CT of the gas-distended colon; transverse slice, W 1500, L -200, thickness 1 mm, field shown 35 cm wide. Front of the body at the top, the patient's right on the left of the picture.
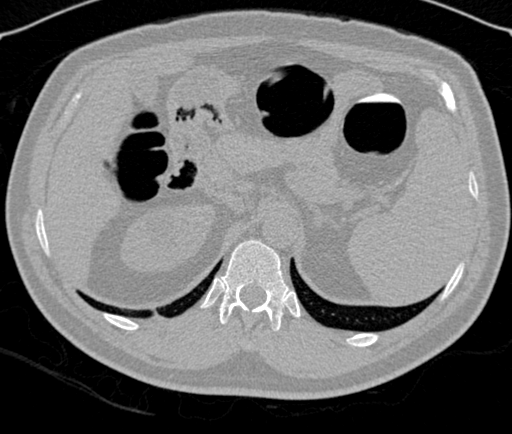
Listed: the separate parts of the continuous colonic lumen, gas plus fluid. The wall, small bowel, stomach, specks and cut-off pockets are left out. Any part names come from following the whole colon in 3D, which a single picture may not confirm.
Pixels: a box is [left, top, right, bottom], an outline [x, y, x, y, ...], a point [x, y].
Position: prone, as the fluid layers on the anterior side.
The slice lies about 16 cm above the top of the iliac crests. 4 separate pieces of colon lumen.
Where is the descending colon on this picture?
On the patient's left, [344, 94, 405, 152], 3.8 cm wide, 10% of it is fluid, tagged (650 HU), up to 7 mm deep, fluid at [358, 94, 398, 103].
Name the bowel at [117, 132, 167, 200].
Right colic (hepatic) flexure, 2.7 cm wide, filled with gas.
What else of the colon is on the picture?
Right colic (hepatic) flexure, on the patient's right, [133, 112, 157, 128], 1.0 cm wide, gas only.
Transverse colon, on the patient's left, [257, 65, 333, 136], 3.8 cm wide, gas only.